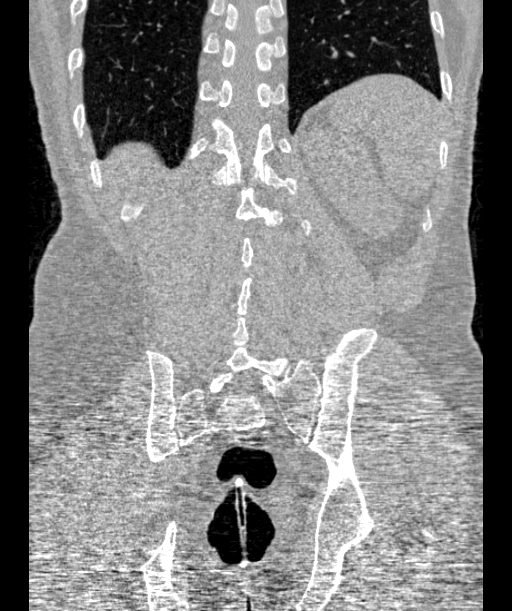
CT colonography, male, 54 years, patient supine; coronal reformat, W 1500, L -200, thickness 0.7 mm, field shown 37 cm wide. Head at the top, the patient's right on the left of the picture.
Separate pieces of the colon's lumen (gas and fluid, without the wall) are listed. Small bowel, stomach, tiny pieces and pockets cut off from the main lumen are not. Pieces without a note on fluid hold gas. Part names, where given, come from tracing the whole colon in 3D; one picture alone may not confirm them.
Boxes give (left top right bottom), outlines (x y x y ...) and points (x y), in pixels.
Colon lumen: 3 pieces.
1. Rectum: outline (229 494 234 494 234 500 230 503 233 504 236 514 238 541 242 556 238 562 233 563 223 561 219 550 208 540 210 535 208 534 209 525 214 520 216 510 226 497 231 495); 2.1 cm wide; gas-filled; some tagged residue lies along the wall.
2. Rectosigmoid region, near the midline: (217 447 275 488); 2.3 cm wide.
3. Rectum, near the midline: outline (246 497 248 497 250 502 257 505 266 513 274 530 273 537 266 545 264 552 258 560 249 560 247 557 250 553 246 550 248 533 248 512 246 510 250 502 245 499); 1.9 cm wide; gas-filled; some tagged residue lies along the wall.